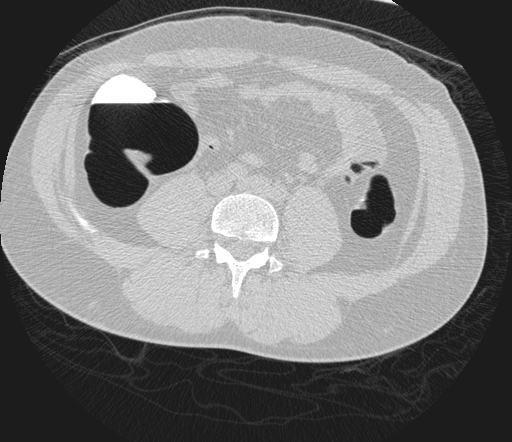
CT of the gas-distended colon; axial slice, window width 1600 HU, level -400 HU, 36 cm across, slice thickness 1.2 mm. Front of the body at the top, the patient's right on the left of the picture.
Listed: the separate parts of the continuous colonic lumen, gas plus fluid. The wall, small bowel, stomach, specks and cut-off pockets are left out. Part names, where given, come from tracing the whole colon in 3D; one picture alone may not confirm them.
In pixels: boxes by their left, top, right and bottom edges, outlines as x,y pairs in turn, points as (x, y).
Position: prone, as the fluid layers on the front side.
The slice lies at the top of the iliac crests. Colon lumen: 2 pieces.
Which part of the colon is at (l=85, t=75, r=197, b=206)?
Stretch from the ascending colon to the cecum, 4.7 cm wide, about 15% fluid, tagged bright, near 1860 HU, up to 22 mm deep, fluid at (l=93, t=75, r=167, b=105).
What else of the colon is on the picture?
Descending colon near the sigmoid colon, on the patient's left, outline (376,176,382,176,386,180,392,197,394,216,390,222,382,224,377,235,366,237,358,234,353,229,351,217,353,211,367,209,368,193,371,190,372,180), 1.9 cm wide, filled with gas.
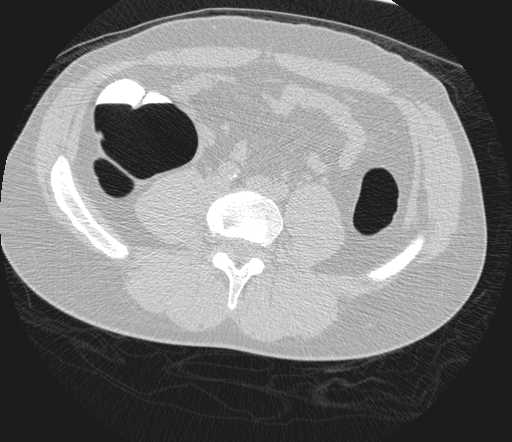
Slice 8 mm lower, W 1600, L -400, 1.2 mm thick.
The open lumen of the colon shows in 3 places.
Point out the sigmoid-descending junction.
On the patient's left, (l=353, t=169, r=397, b=234), 2.6 cm wide, filled with gas.
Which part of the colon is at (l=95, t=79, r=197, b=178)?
Cecum, 5.6 cm wide, fluid fills about 15%, tagged (1560 HU), up to 22 mm deep, fluid at (l=97, t=79, r=170, b=109).
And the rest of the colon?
Ascending colon near the cecum, on the patient's right, outline (101,159,107,161,131,180,130,182,132,183,132,187,128,192,122,196,111,195,106,192,107,191,101,185,99,177,94,168,96,161), 1.7 cm wide, gas only.
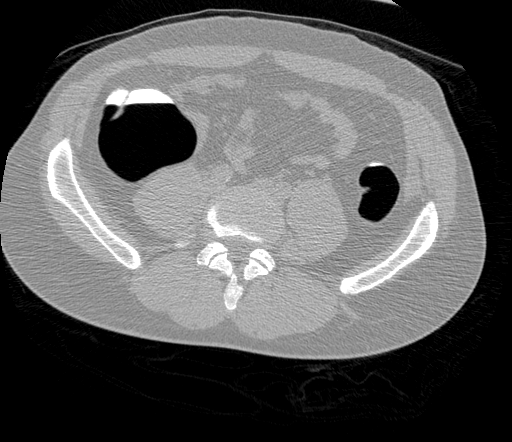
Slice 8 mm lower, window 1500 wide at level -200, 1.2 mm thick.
Colon lumen: 2 pieces.
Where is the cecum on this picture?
On the patient's right, (l=99, t=89, r=195, b=181), 5.7 cm wide, fluid fills about 15%, tagged (1160 HU), up to 13 mm deep, fluid at (l=107, t=89, r=173, b=107).
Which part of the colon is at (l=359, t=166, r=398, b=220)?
Sigmoid-descending junction, 2.0 cm wide, gas, with bright residue at its wall.